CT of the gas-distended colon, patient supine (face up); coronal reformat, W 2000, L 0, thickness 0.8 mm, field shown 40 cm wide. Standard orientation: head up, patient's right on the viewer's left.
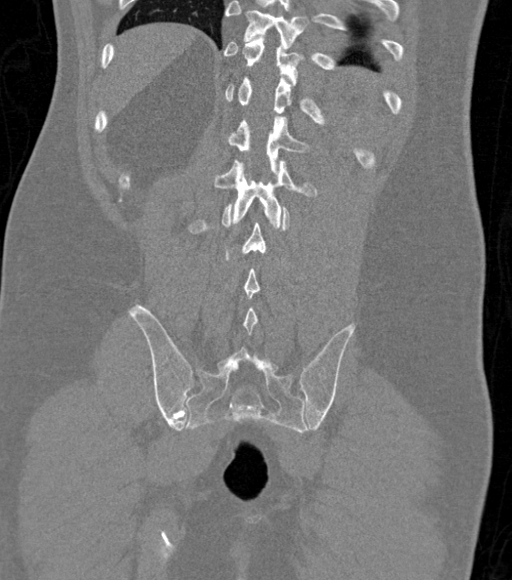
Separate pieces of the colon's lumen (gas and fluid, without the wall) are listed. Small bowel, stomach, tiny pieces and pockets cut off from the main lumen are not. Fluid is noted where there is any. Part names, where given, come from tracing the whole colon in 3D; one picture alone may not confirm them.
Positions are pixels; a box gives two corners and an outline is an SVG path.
One piece of colon lumen.
1. Rectum, near the midline: x1=224 y1=445 x2=266 y2=499; 3.1 cm wide.